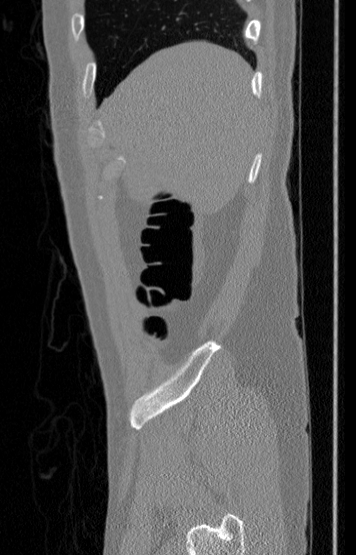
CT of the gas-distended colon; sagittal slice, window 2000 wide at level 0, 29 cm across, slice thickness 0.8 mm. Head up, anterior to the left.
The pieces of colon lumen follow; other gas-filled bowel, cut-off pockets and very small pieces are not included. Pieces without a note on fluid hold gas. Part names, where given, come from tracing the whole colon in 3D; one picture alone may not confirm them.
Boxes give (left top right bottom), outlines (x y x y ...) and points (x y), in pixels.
Position: supine (lying on the back), as the fluid layers on the back side.
The plane lies 13 cm right of the midline. 2 separate pieces of colon lumen.
1. Colonic loop: (137 287 148 305); 0.8 cm wide.
2. Colonic loop: (141 199 205 305); 3.9 cm wide; about 15% fluid, not tagged, about 50 HU, up to 13 mm deep, fluid at (190 213 205 290).